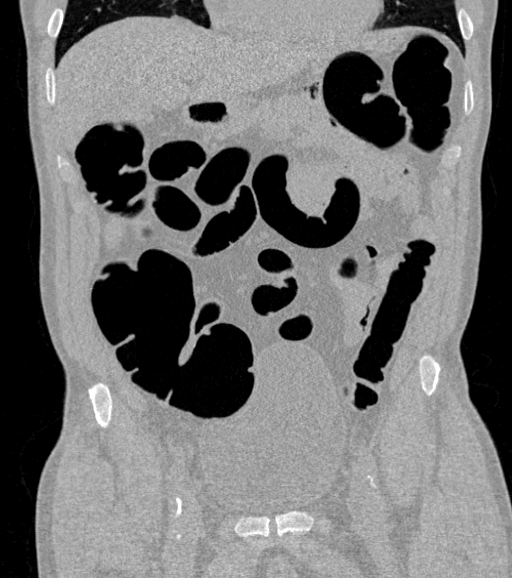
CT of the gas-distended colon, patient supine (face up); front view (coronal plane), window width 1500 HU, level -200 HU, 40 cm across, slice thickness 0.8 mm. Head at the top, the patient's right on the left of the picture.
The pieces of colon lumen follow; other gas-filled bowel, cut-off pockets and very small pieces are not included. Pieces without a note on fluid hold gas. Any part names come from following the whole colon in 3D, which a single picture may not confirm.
Pixels: a box is [left, top, right, bottom], an outline [x, y, x, y, ...], a point [x, y].
Colon lumen: 7 pieces.
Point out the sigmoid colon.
On the patient's left, [280, 316, 311, 339], 1.6 cm wide; on the patient's left, [355, 383, 376, 408], 1.4 cm wide.
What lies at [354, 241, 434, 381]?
Descending colon near the sigmoid colon, 2.4 cm wide.
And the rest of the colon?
Hepatic flexure running into the ascending colon, on the patient's right, [76, 124, 145, 212], 3.6 cm wide.
Stretch from the ascending colon to the cecum, on the patient's right, outline [148, 250, 173, 256, 190, 273, 194, 306, 187, 338, 177, 356, 179, 367, 190, 359, 199, 338, 210, 335, 215, 325, 238, 328, 250, 343, 252, 361, 246, 369, 253, 378, 250, 393, 242, 405, 225, 416, 197, 415, 170, 404, 172, 388, 160, 398, 133, 381, 139, 368, 125, 369, 116, 353, 135, 334, 129, 333, 113, 344, 98, 323, 92, 292, 96, 282, 110, 276, 103, 272, 105, 267, 125, 264, 137, 272, 139, 259], 5.8 cm wide.
Descending colon, on the patient's left, outline [351, 52, 367, 56, 382, 75, 375, 80, 378, 89, 362, 93, 360, 103, 369, 104, 379, 95, 390, 97, 398, 106, 397, 115, 404, 118, 403, 134, 389, 146, 379, 147, 351, 131, 325, 104, 326, 71, 333, 60], 3.4 cm wide.
Transverse colon near the splenic flexure, on the patient's left, [393, 36, 450, 150], 4.2 cm wide.